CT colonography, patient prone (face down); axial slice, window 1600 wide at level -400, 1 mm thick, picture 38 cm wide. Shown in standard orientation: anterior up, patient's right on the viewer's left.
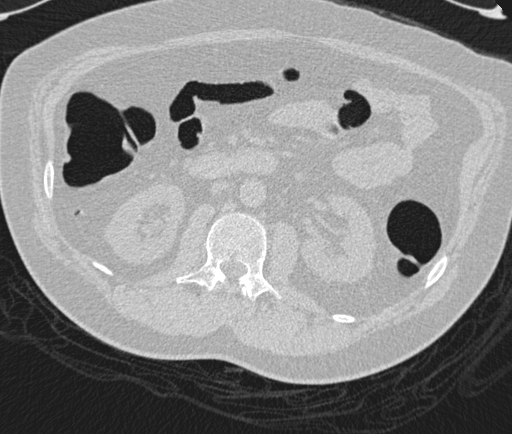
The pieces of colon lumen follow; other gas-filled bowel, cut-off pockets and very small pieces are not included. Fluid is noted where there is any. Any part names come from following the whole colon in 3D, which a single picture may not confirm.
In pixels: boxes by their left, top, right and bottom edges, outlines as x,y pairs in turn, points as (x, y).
Height: about 9 cm above the top of the iliac crests. Colon lumen: 5 pieces.
Upper cecum or lowest ascending colon, on the patient's right, at (l=63, t=93, r=136, b=185): 3.8 cm wide. Upper cecum or lowest ascending colon, on the patient's right, at outline (132,107,139,108,150,114,154,122,153,136,142,143,138,140,123,114,124,111): 1.8 cm wide. Transverse colon, on the patient's left, at (l=285, t=69, r=298, b=79): 0.7 cm wide. Descending colon, on the patient's left, at (l=387, t=201, r=440, b=263): 3.7 cm wide. Descending colon, on the patient's left, at (l=398, t=259, r=418, b=275): 1.0 cm wide.